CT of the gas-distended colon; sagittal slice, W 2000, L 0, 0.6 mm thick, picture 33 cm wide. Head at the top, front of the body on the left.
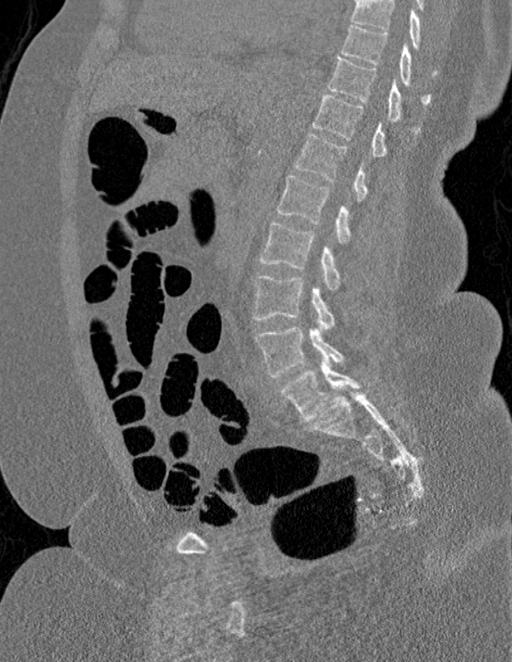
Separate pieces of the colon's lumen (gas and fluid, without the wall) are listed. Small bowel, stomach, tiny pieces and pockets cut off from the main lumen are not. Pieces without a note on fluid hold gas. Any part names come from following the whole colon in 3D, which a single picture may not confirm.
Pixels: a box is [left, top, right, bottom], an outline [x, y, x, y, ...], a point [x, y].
Position: supine (face up), as the fluid layers on the back side.
The plane lies in the midline. The open lumen of the colon shows in 5 places.
Loop of colon at [88, 117, 146, 204]: 3.2 cm wide. Loop of colon at [187, 304, 220, 352]: 2.1 cm wide. Loop of colon at [191, 190, 214, 244]: 1.4 cm wide. Loop of colon at [234, 446, 318, 504]: 3.0 cm wide. Loop of colon at outline [350, 476, 355, 487, 371, 485, 376, 494, 373, 500, 383, 506, 375, 527, 365, 532, 356, 529, 346, 547, 342, 545, 320, 557, 298, 558, 283, 552, 274, 538, 278, 509, 311, 490]: 4.0 cm wide, 20% of it is fluid, not tagged, about 50 HU, up to 22 mm deep, fluid at [350, 485, 383, 532].